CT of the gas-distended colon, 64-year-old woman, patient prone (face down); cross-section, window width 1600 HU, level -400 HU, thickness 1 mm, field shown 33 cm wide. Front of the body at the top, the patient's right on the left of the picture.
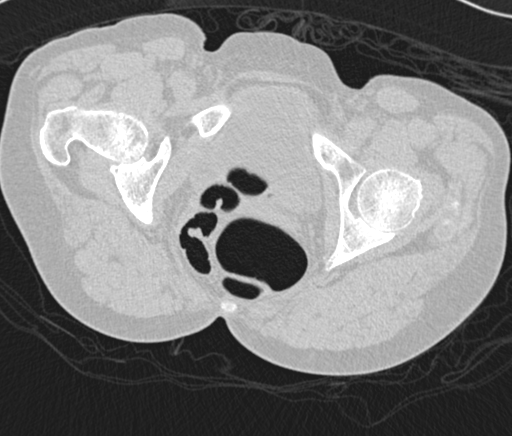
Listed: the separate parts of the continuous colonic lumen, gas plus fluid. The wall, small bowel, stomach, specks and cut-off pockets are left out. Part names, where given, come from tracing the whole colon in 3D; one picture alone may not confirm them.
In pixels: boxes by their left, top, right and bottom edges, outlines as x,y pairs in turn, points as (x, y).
Level: about 14 cm below the top of the iliac crests. 2 separate pieces of colon lumen.
1. Rectum, near the midline: (l=216, t=219, r=306, b=290); 3.5 cm wide; gas-filled, no fluid.
2. Rectum, near the midline: outline (227,278,243,284,251,285,258,289,258,293,252,298,234,294,224,285,224,280); 0.9 cm wide; no fluid.